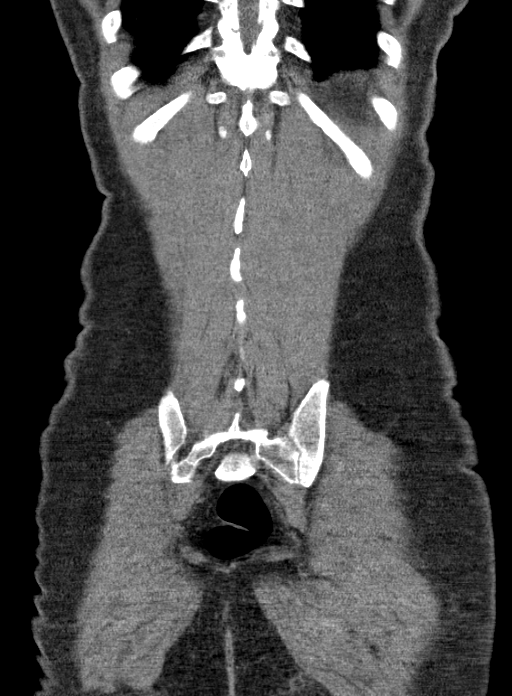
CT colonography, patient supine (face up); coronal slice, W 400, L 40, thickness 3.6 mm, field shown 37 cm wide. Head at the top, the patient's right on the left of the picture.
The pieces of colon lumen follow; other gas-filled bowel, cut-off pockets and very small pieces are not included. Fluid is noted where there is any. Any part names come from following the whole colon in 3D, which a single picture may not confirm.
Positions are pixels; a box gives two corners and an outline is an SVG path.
Colon lumen: 2 pieces.
1. Colonic loop, near the midline: x1=209 y1=528 x2=256 y2=556; 1.9 cm wide; almost all gas.
2. Colonic loop, near the midline: outline M236 487H244L242 488L244 490H250L260 501L268 518V527L265 532L259 533L222 515L219 508L220 502L228 491Z; 2.3 cm wide.